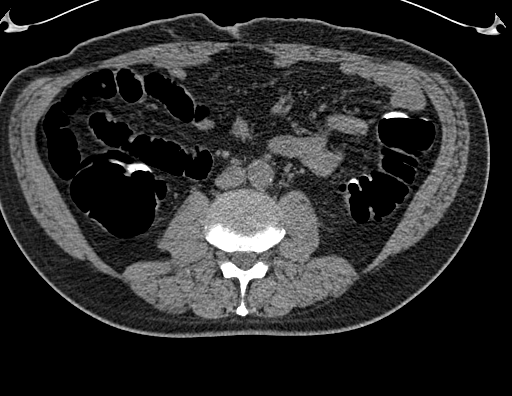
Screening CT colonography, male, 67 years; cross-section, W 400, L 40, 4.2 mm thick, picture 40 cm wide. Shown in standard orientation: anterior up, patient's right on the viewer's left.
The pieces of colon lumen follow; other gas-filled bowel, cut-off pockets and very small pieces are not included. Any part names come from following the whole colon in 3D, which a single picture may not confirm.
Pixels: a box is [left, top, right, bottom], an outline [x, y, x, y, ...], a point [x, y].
Position: prone (face down), as the fluid layers on the anterior side.
Level: about 4 cm above the iliac crests. 6 separate pieces of colon lumen.
Ascending colon, on the patient's right, at [71, 161, 154, 236]: 4.2 cm wide, under 5% fluid, contrast-tagged, about 460 HU, up to 7 mm deep, fluid at [132, 165, 146, 173]. Ascending colon, on the patient's right, at [157, 182, 164, 196]: 0.5 cm wide, no fluid. Descending colon, on the patient's left, at outline [375, 174, 384, 175, 395, 180, 406, 188, 406, 192, 399, 202, 394, 200, 392, 208, 384, 214, 377, 212, 367, 202, 365, 205, 367, 217, 363, 221, 358, 221, 352, 211, 350, 185, 356, 185, 357, 191, 362, 192, 364, 188, 360, 178, 365, 177, 371, 183]: 2.3 cm wide, no fluid. Descending colon, on the patient's left, at [379, 113, 433, 148]: 2.5 cm wide, about 10% fluid, tagged (490 HU), up to 6 mm deep, fluid at [384, 113, 407, 120]. Descending colon, on the patient's left, at outline [386, 160, 394, 161, 412, 169, 413, 172, 410, 181, 409, 182, 406, 180, 404, 178, 405, 176, 402, 173, 396, 174, 388, 170, 385, 167, 384, 161]: 0.9 cm wide, no fluid. Descending colon, on the patient's left, at [385, 151, 414, 164]: 0.3 cm wide, no fluid.